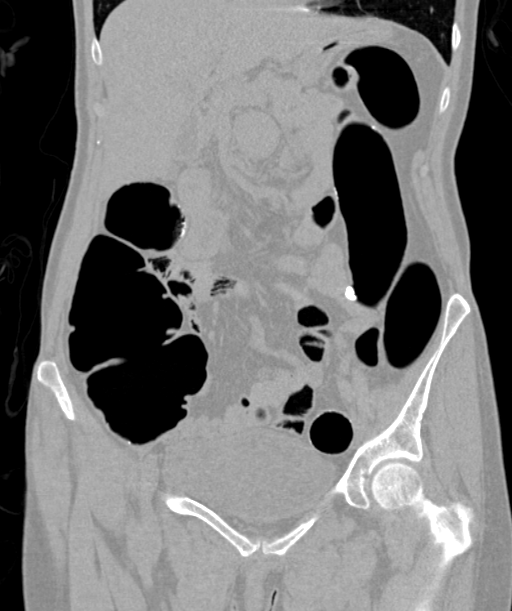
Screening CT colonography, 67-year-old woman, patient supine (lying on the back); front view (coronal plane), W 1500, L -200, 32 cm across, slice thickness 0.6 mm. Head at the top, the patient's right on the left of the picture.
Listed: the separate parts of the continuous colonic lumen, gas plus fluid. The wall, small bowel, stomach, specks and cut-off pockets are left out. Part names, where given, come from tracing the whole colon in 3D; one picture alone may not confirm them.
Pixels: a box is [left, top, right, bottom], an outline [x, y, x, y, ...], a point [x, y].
The open lumen of the colon shows in 7 places.
| Part | Side | Place | Width | Content |
| --- | --- | --- | --- | --- |
| cecum near the ascending colon | on the patient's right | outline [99, 235, 114, 238, 136, 251, 144, 263, 136, 271, 154, 276, 165, 290, 161, 297, 169, 298, 179, 309, 178, 328, 167, 328, 164, 333, 170, 337, 161, 344, 195, 335, 207, 354, 204, 381, 196, 392, 182, 397, 185, 402, 180, 408, 185, 410, 184, 417, 144, 442, 133, 442, 114, 431, 88, 393, 90, 375, 123, 364, 125, 358, 109, 357, 88, 370, 79, 370, 70, 357, 69, 338, 76, 327, 70, 324, 69, 316, 79, 273, 93, 238] | 5.6 cm | gas only |
| transverse colon near the hepatic flexure | on the patient's right | [105, 183, 179, 249] | 3.7 cm | no fluid |
| sigmoid colon | on the patient's left | [310, 412, 351, 453] | 2.4 cm | no fluid |
| left colic (splenic) flexure | on the patient's left | [333, 68, 347, 85] | 0.8 cm | no fluid |
| transverse colon near the left colic (splenic) flexure | on the patient's left | [333, 124, 406, 304] | 3.8 cm | gas, with bright residue at its wall |
| descending colon running into the left colic (splenic) flexure | on the patient's left | [345, 46, 418, 127] | 3.4 cm | no fluid |
| junction of the sigmoid and descending colon | on the patient's left | [384, 263, 440, 366] | 3.3 cm | filled with gas |